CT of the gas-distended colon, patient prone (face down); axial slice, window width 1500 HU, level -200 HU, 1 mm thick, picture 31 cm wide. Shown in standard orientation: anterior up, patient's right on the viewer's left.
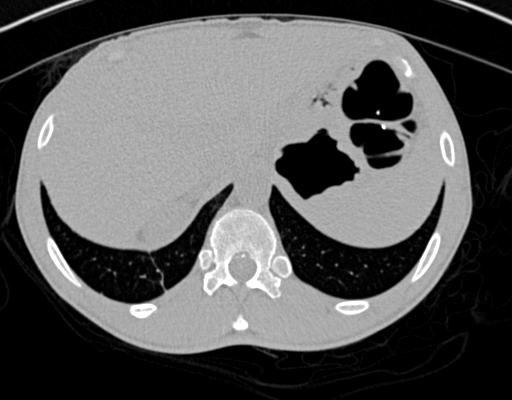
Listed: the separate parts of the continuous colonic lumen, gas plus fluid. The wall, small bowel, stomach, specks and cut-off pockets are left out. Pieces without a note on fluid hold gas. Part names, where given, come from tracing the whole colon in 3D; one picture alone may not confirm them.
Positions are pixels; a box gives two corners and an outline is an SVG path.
Height: about 15 cm above the iliac crests. Colon lumen: 3 pieces.
Splenic flexure, on the patient's left, at x1=342 y1=61 x2=411 y2=119: 2.5 cm wide. Descending colon near the splenic flexure, on the patient's left, at x1=350 y1=124 x2=402 y2=155: 1.6 cm wide. Descending colon near the splenic flexure, on the patient's left, at x1=368 y1=156 x2=399 y2=167: 0.7 cm wide.